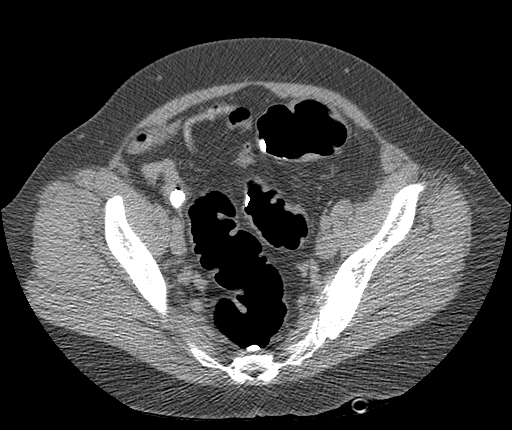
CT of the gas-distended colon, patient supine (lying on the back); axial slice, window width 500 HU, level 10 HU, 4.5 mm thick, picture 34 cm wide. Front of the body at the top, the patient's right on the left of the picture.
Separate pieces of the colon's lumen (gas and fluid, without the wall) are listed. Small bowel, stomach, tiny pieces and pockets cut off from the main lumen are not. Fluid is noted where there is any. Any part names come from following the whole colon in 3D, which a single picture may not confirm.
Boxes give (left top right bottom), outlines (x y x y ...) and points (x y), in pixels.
Level: about 8 cm below the iliac crests. 3 separate pieces of colon lumen.
Sigmoid colon, near the midline, at outline (212 194 223 196 233 209 232 214 214 211 219 222 234 224 227 235 232 238 244 232 252 236 260 249 256 257 264 259 263 264 274 270 279 282 278 298 285 311 280 325 262 346 253 341 237 343 219 327 216 319 218 305 224 300 242 315 249 309 238 298 246 294 244 287 231 288 235 286 219 283 215 277 221 268 202 265 203 254 195 250 197 242 190 211): 2.7 cm wide, gas, with bright residue at its wall. Sigmoid colon, near the midline, at outline (252 187 256 187 258 192 263 195 271 193 267 199 271 206 277 205 281 200 280 205 283 211 302 219 305 229 299 235 295 247 289 247 283 243 276 245 270 242 263 230 255 223 253 214 247 212 246 208 250 200 248 193): 2.2 cm wide, gas, with bright residue at its wall. Sigmoid colon, on the patient's left, at (258 103 345 157): 2.8 cm wide, gas, with bright residue at its wall.
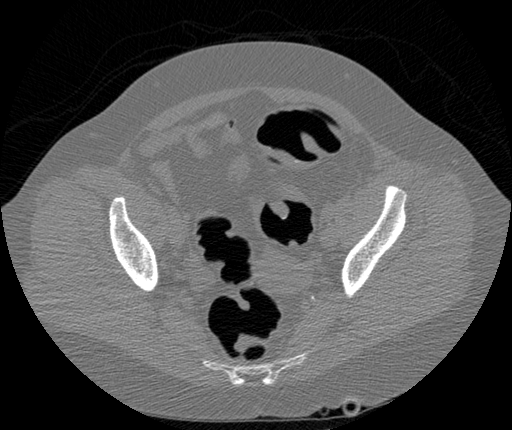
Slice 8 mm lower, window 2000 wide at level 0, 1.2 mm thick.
5 separate pieces of colon lumen.
Sigmoid colon, near the midline, at outline (219 218 226 220 230 225 223 232 225 236 229 239 234 237 242 239 246 242 248 249 245 262 248 265 247 273 249 275 236 283 233 280 225 280 221 276 222 269 226 265 224 260 207 259 204 254 206 249 199 242 202 238 202 235 198 233 203 223 201 222 212 219 214 221): 1.8 cm wide. Sigmoid colon near the rectum, near the midline, at outline (251 289 259 290 267 296 279 317 276 319 275 327 268 328 270 330 265 337 239 332 231 346 238 353 232 356 230 354 234 352 228 352 219 336 211 329 209 313 215 300 224 296 233 300 241 310 248 311 251 308 250 302 240 292): 2.4 cm wide. Upper rectum or lowest sigmoid colon, near the midline, at (245 347 263 358): 0.8 cm wide. Sigmoid colon, on the patient's left, at outline (295 110 311 114 317 111 330 118 334 122 323 117 321 119 339 142 339 147 334 151 328 151 320 146 311 134 301 130 299 137 304 151 315 156 311 160 304 160 283 148 264 144 258 139 258 131 270 115): 2.3 cm wide. Sigmoid colon, near the midline, at outline (285 201 301 203 310 211 309 222 312 228 307 233 305 241 301 243 295 238 287 238 288 241 285 244 269 236 263 230 261 214 265 205 283 221 290 213 290 208): 1.7 cm wide.
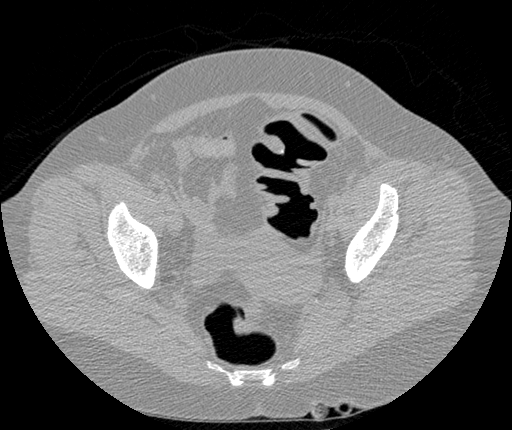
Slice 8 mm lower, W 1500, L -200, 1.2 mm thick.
4 separate pieces of colon lumen.
Upper rectum or lowest sigmoid colon, near the midline, at outline (224 305 229 305 235 312 231 318 231 327 236 337 258 334 272 341 274 350 267 359 250 364 231 362 218 356 213 336 206 328 205 321 206 317): 2.0 cm wide. Sigmoid colon, near the midline, at outline (278 121 288 122 307 141 322 148 326 154 325 157 322 159 297 157 295 163 302 166 290 167 290 171 265 166 257 160 252 153 253 147 257 144 263 145 273 154 281 156 285 154 286 146 281 138 277 134 265 131 267 125): 1.5 cm wide. Sigmoid colon, near the midline, at outline (261 177 296 183 303 196 309 195 312 198 308 208 316 211 316 217 310 223 307 235 292 237 268 221 280 211 276 204 287 203 291 197 266 190 268 186 257 180): 2.3 cm wide. Sigmoid colon, on the patient's left, at (304 114 334 138): 0.5 cm wide.